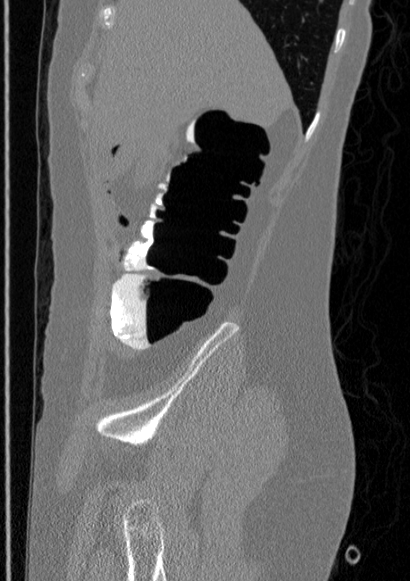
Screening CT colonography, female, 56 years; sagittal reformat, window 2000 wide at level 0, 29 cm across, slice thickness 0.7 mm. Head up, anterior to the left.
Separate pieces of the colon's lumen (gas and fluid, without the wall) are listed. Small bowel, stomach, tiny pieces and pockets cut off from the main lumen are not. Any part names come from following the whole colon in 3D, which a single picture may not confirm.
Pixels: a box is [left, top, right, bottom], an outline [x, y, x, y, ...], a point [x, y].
Patient prone: fluid settles along the anterior wall.
The plane lies 10 cm right of the midline. One piece of colon lumen.
1. Stretch from the right colic (hepatic) flexure to the cecum: outline [214, 110, 261, 127, 268, 142, 266, 154, 258, 153, 263, 164, 258, 183, 240, 180, 248, 196, 231, 196, 246, 207, 242, 222, 231, 221, 237, 232, 218, 231, 234, 240, 230, 257, 216, 256, 226, 273, 218, 283, 195, 274, 165, 274, 209, 290, 204, 313, 148, 345, 126, 345, 111, 328, 112, 284, 126, 273, 130, 244, 148, 240, 141, 232, 145, 222, 164, 222, 150, 216, 158, 194, 168, 191, 159, 184, 187, 162, 185, 157, 202, 151, 187, 139, 187, 128]; 4.9 cm wide; 20% of it is fluid, tagged (840 HU), up to 40 mm deep, fluid at [186, 122, 196, 142], [159, 174, 170, 190], [150, 193, 165, 217] and [110, 222, 166, 345].